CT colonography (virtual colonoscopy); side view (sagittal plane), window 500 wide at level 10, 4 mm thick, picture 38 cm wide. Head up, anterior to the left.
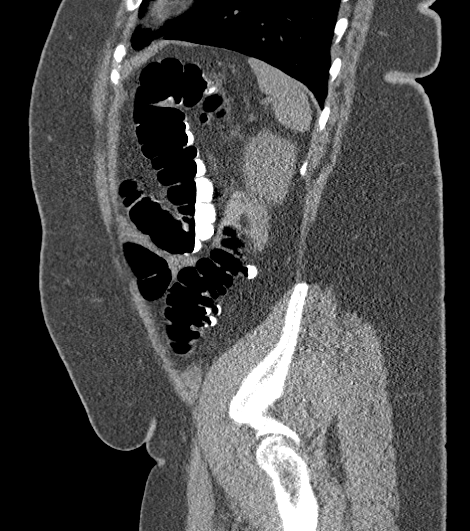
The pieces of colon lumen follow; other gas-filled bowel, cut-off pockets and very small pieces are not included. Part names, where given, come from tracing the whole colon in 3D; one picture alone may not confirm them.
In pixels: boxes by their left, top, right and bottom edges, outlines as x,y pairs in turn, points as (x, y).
Patient supine (face up): fluid settles along the back wall.
The plane lies 10 cm left of the midline. The open lumen of the colon shows in 7 places.
1. Loop of colon: (l=121, t=183, r=134, b=194); 0.6 cm wide; no fluid.
2. Loop of colon: (l=125, t=192, r=139, b=204); 0.4 cm wide; filled with gas.
3. Loop of colon: outline (168,59,181,66,182,75,188,66,198,70,205,83,199,98,189,105,183,94,177,101,170,93,141,104,183,115,192,141,180,147,195,149,210,183,212,226,196,252,159,246,130,214,152,199,190,233,192,216,180,208,192,204,175,203,169,195,184,183,160,180,166,167,153,163,160,154,147,156,137,133,142,74,151,64,163,69); 3.7 cm wide; 15% of it is fluid, tagged (980 HU), up to 19 mm deep, fluid at (l=181, t=119, r=188, b=126), (l=183, t=128, r=192, b=144) and (l=191, t=156, r=214, b=252).
4. Loop of colon: outline (201,260,221,269,231,281,220,283,224,289,221,293,214,287,216,296,208,287,198,293,211,304,199,301,195,305,203,308,203,317,215,321,205,322,200,317,203,324,188,324,188,330,196,332,193,337,174,339,169,327,175,322,166,310,174,305,167,302,168,296,176,283,183,289,189,287,179,279,183,269,192,268,202,279,205,276,198,267); 2.0 cm wide; under 5% fluid, contrast-tagged, about 800 HU, up to 9 mm deep, fluid at (l=205, t=318, r=215, b=322).
5. Loop of colon: (l=173, t=344, r=186, b=352); 0.6 cm wide; gas-filled, no fluid.
6. Loop of colon: (l=205, t=96, r=218, b=109); 0.8 cm wide; no fluid.
7. Loop of colon: outline (217,250,229,255,237,262,240,267,245,268,245,271,239,267,235,268,233,272,229,268,223,267,219,262,216,260,215,261,213,258,213,253); 1.0 cm wide; gas-filled, no fluid.